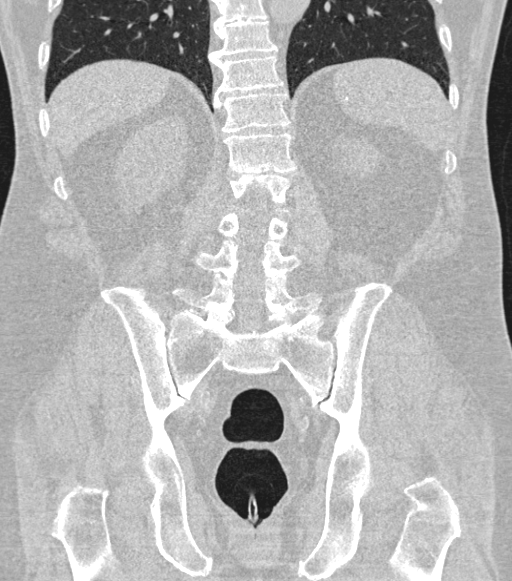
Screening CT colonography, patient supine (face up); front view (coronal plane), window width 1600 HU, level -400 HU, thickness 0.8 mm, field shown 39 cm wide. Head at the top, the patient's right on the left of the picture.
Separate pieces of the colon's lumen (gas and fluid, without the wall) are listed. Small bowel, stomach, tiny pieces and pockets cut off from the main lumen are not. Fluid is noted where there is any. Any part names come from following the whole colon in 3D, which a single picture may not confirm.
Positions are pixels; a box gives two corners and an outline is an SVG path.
Colon lumen: 2 pieces.
Rectum, near the midline, at x1=216 y1=449 x2=286 y2=526: 3.3 cm wide. Upper rectum or lowest sigmoid colon, near the midline, at x1=223 y1=389 x2=282 y2=441: 3.8 cm wide.